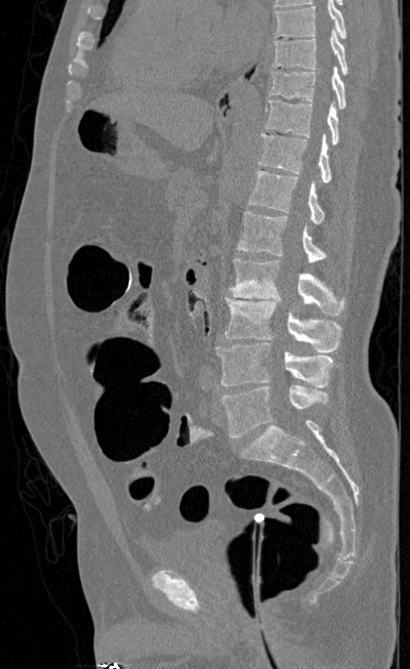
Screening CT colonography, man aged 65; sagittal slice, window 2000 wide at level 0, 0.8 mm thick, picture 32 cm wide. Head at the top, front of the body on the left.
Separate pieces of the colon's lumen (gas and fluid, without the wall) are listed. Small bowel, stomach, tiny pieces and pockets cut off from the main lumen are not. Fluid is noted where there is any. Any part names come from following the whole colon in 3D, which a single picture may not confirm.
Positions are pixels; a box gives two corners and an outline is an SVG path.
Position: supine (face up), as the fluid layers on the posterior side.
The plane lies in the midline. The open lumen of the colon shows in 8 places.
Transverse colon at x1=67 y1=246 x2=131 y2=311: 4.3 cm wide, almost all gas. Cecum at x1=88 y1=338 x2=170 y2=460: 5.3 cm wide. Sigmoid colon at x1=130 y1=477 x2=153 y2=499: 1.4 cm wide. Sigmoid colon at x1=180 y1=486 x2=208 y2=521: 2.1 cm wide. Sigmoid colon at x1=226 y1=476 x2=268 y2=508: 2.5 cm wide. Rectum at outline M252 522L250 534L251 570L248 581L251 585L252 595L250 596L252 598L253 615L249 613L243 603L239 585L235 579L236 576L232 573L228 555L230 543L245 533V529Z: 1.8 cm wide. Rectum near the sigmoid colon at outline M291 504L307 505L318 514H325L333 522L336 540L312 542L310 546L317 555L316 566L296 586L262 599L265 519L290 525L291 516L280 510Z: 4.0 cm wide, 10% of it is fluid, about 170 HU, up to 16 mm deep, fluid at x1=317 y1=514 x2=336 y2=542. Upper rectum or lowest sigmoid colon at x1=273 y1=489 x2=288 y2=503: 0.8 cm wide.